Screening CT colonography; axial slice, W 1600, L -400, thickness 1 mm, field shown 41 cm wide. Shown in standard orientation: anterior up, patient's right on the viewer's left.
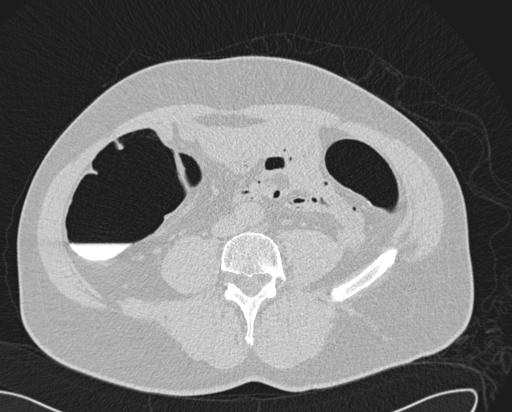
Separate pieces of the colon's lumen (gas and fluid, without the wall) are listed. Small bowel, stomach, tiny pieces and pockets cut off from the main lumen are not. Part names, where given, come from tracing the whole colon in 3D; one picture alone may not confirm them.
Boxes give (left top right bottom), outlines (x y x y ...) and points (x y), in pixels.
The fluid lies against the back wall of the bowel, so the patient is supine (face up).
Level: about 1 cm below the iliac crests. Colon lumen: 3 pieces.
Colon, on the patient's right, at outline (144 129 153 131 171 151 184 196 162 216 152 232 131 241 114 256 103 260 84 258 72 248 66 226 74 194 86 175 98 174 92 163 104 148 113 142 117 150 122 150 120 137): 6.4 cm wide, 10% of it is fluid, tagged (610 HU), up to 15 mm deep, fluid at (71 242 130 260). Colon, on the patient's right, at outline (180 154 192 158 199 169 200 177 194 185 190 183 187 177 186 168): 1.1 cm wide, gas only. Colon, on the patient's left, at outline (341 140 361 142 385 161 396 183 397 198 393 207 390 209 373 204 329 172 325 160 327 150): 3.7 cm wide, gas only.
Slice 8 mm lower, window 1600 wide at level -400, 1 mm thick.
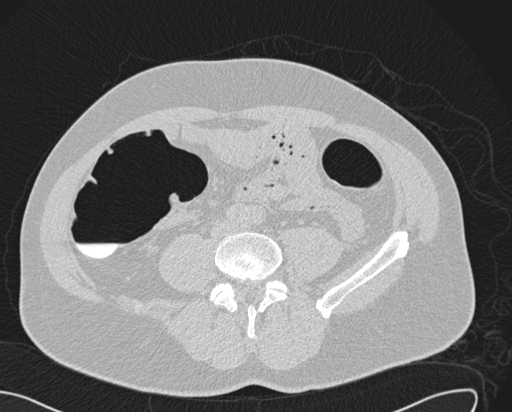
Colon lumen: 2 pieces.
Colon, on the patient's right, at outline (154 130 160 131 171 146 201 160 207 176 203 189 183 201 173 191 167 198 168 211 146 232 104 257 86 255 76 245 72 231 78 193 86 183 98 183 92 172 105 151 108 155 114 152 113 144 140 132 149 137): 5.9 cm wide, about 5% fluid, tagged bright, near 560 HU, up to 14 mm deep, fluid at (76 242 123 258). Colon, on the patient's left, at (323 139 380 186): 3.5 cm wide, filled with gas.
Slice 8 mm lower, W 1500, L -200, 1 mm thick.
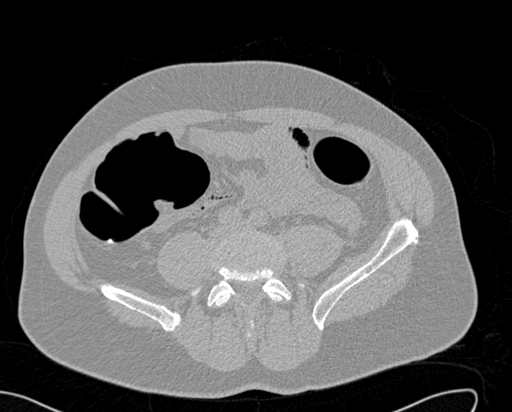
Colon lumen: 2 pieces.
Colon, on the patient's right, at outline (152 132 156 137 168 133 176 148 200 157 209 173 208 184 197 198 182 207 175 208 172 200 153 200 157 216 150 224 125 239 106 242 83 224 82 197 92 192 122 215 119 207 97 188 96 171 115 146): 5.2 cm wide, a little fluid, tagged bright, near 370 HU, up to 5 mm deep, fluid at (106 238 115 243). Colon, on the patient's left, at (314 137 369 183): 3.3 cm wide, filled with gas.